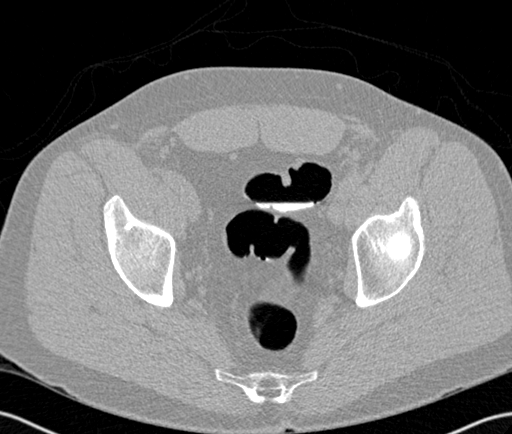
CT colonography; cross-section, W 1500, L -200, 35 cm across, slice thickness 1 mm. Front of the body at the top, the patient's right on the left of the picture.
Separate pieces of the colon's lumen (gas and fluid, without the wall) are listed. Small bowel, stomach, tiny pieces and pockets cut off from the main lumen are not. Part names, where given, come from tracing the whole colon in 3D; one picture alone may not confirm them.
In pixels: boxes by their left, top, right and bottom edges, outlines as x,y pairs in turn, points as (x, y).
The fluid lies against the back wall of the bowel, so the patient is supine (face up).
Height: about 13 cm below the iliac crests. Colon lumen: 3 pieces.
Sigmoid colon near the rectum, near the midline, at outline (251,210,271,215,274,224,279,219,287,218,305,228,308,259,299,272,296,273,290,266,296,251,295,245,290,244,279,256,265,255,264,259,255,253,253,243,248,245,248,253,242,256,230,249,226,229,228,224,237,215): 2.3 cm wide, gas only. Sigmoid colon, on the patient's left, at (l=246, t=163, r=330, b=211): 2.5 cm wide, about 15% fluid, contrast-tagged, about 670 HU, up to 8 mm deep, fluid at (l=258, t=200, r=315, b=211). Rectum near the sigmoid colon, near the midline, at (l=251, t=305, r=295, b=349): 2.2 cm wide, gas-filled, no fluid.